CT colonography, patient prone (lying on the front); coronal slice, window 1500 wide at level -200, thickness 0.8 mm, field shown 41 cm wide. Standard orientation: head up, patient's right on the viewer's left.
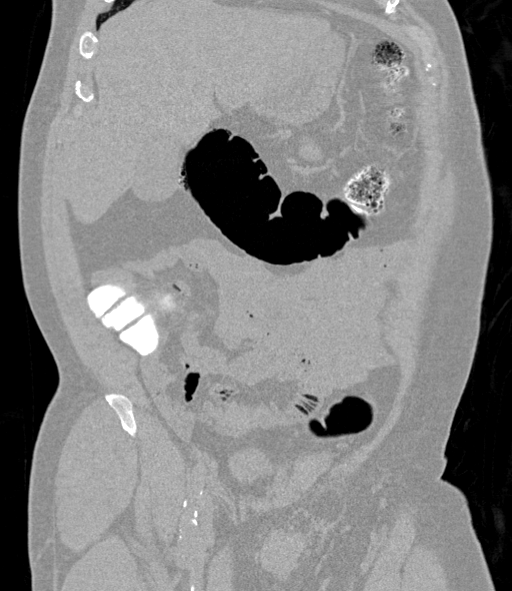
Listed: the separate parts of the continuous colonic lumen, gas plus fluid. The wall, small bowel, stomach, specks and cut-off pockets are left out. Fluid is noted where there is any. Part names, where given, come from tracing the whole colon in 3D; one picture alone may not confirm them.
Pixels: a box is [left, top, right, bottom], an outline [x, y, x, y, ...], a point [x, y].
5 separate pieces of colon lumen.
1. Cecum, on the patient's right: outline [103, 282, 122, 283, 131, 295, 147, 302, 148, 309, 154, 314, 157, 331, 156, 345, 151, 351, 144, 355, 138, 354, 121, 338, 124, 327, 120, 330, 103, 328, 101, 319, 94, 314, 87, 300, 97, 285]; 3.2 cm wide; fluid-filled, almost no gas, tagged (700 HU).
2. Upper cecum or lowest ascending colon, on the patient's right: [160, 296, 170, 306]; 0.8 cm wide; filled with fluid, tagged (300 HU).
3. Transverse colon, across the midline: outline [220, 129, 228, 135, 228, 141, 239, 137, 248, 143, 257, 154, 251, 161, 260, 160, 266, 168, 257, 179, 268, 176, 277, 186, 280, 196, 276, 209, 268, 214, 268, 221, 283, 217, 282, 204, 295, 192, 309, 193, 321, 202, 320, 219, 324, 212, 329, 216, 327, 205, 331, 201, 338, 200, 349, 209, 347, 187, 350, 179, 363, 170, 388, 178, 395, 198, 389, 195, 353, 214, 363, 224, 373, 226, 362, 239, 346, 240, 331, 255, 319, 253, 310, 260, 270, 263, 247, 253, 223, 234, 184, 181, 187, 172, 182, 172, 189, 152, 207, 134]; 5.4 cm wide; a little fluid, fluid at [321, 213, 327, 218].
4. Sigmoid colon, on the patient's left: outline [346, 397, 356, 397, 368, 404, 371, 414, 369, 423, 355, 432, 317, 434, 311, 428, 311, 421, 317, 421, 326, 430, 327, 424, 325, 420, 330, 414, 331, 408, 341, 403]; 2.7 cm wide.
5. Left colic (splenic) flexure, on the patient's left: outline [387, 42, 397, 42, 398, 45, 395, 49, 405, 57, 404, 63, 401, 67, 402, 72, 399, 75, 394, 75, 389, 70, 382, 67, 376, 55, 376, 53]; 1.8 cm wide; part gas, part fluid.